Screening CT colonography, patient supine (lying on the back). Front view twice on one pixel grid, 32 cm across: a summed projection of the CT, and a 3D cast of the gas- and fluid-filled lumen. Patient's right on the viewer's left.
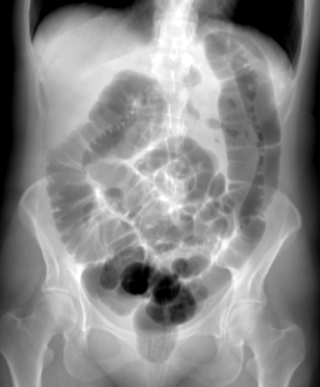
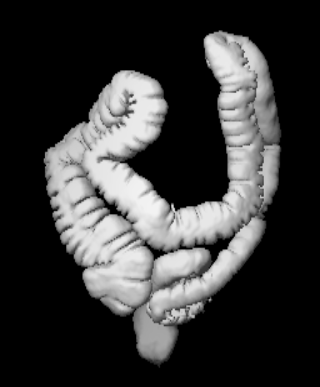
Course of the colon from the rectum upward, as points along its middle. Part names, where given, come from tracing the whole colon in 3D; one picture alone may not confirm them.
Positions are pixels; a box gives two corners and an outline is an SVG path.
Rectum: (x=159, y=357) to (x=150, y=322) to (x=170, y=302) to (x=159, y=286).
Rectosigmoid region: (x=159, y=286) to (x=138, y=278) to (x=148, y=282).
Sigmoid colon: (x=148, y=282) to (x=167, y=287) to (x=172, y=265) to (x=200, y=261) to (x=181, y=268) to (x=190, y=274) to (x=194, y=302) to (x=177, y=317) to (x=158, y=309) to (x=188, y=294) to (x=221, y=273) to (x=244, y=244).
Junction of the sigmoid and descending colon: (x=244, y=244) to (x=251, y=221) to (x=265, y=185) to (x=269, y=167).
Descending colon: (x=269, y=167) to (x=268, y=136) to (x=260, y=105) to (x=254, y=70).
Splenic flexure: (x=254, y=70) to (x=228, y=43) to (x=220, y=53).
Transverse colon: (x=220, y=53) to (x=238, y=85) to (x=236, y=119) to (x=249, y=154) to (x=245, y=193) to (x=223, y=220) to (x=184, y=229) to (x=153, y=223) to (x=128, y=193) to (x=100, y=170) to (x=119, y=143) to (x=147, y=118).
Right colic (hepatic) flexure: (x=147, y=118) to (x=137, y=87) to (x=115, y=113).
Ascending colon: (x=115, y=113) to (x=93, y=138) to (x=67, y=164) to (x=73, y=198) to (x=77, y=215).
Cecum-ascending junction: (x=77, y=215) to (x=104, y=239).
Cecum: (x=104, y=239) to (x=126, y=268) to (x=122, y=277).
Centerline length 167 cm. Lumen volume: 1,330 mL gas, 70 mL fluid. The largest share of the fluid, 50 mL, is in the ascending colon. The lumen is widest in the cecum (4.2 cm). The splenic flexure is 12 cm and the hepatic flexure 8 cm above the iliac crests. The transverse colon reaches down to 6 cm below the iliac crests.